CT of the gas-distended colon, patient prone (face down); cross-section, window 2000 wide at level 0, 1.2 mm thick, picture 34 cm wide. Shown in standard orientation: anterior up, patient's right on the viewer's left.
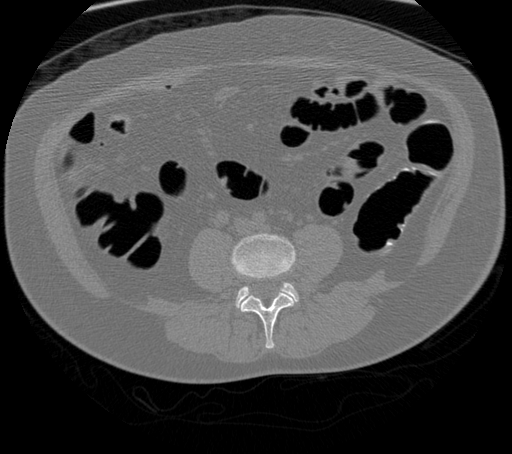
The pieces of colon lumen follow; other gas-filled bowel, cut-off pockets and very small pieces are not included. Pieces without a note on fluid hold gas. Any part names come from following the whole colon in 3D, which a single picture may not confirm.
Pixels: a box is [left, top, right, bottom], an outline [x, y, x, y, ...], a point [x, y].
Height: about 1 cm above the top of the iliac crests. 4 separate pieces of colon lumen.
| Part | Side | Place | Width | Content |
| --- | --- | --- | --- | --- |
| loop of colon | on the patient's right | outline [95, 192, 109, 195, 117, 204, 127, 202, 132, 211, 137, 208, 137, 195, 154, 195, 160, 201, 161, 214, 124, 253, 116, 255, 110, 252, 112, 243, 103, 247, 99, 242, 100, 236, 110, 230, 116, 221, 106, 223, 109, 214, 104, 213, 93, 222, 83, 224, 78, 215, 77, 205] | 2.0 cm | gas |
| loop of colon | on the patient's right | outline [150, 236, 156, 238, 159, 243, 160, 249, 158, 257, 155, 262, 150, 266, 137, 266, 128, 258] | 1.4 cm | gas |
| loop of colon | on the patient's left | outline [417, 171, 430, 180, 410, 211, 403, 216, 402, 222, 396, 223, 399, 230, 396, 238, 388, 237, 379, 248, 362, 248, 353, 229, 364, 203, 373, 193, 393, 182, 400, 173, 415, 175] | 2.6 cm | gas-filled; some tagged residue lies along the wall |
| loop of colon | on the patient's left | [407, 125, 452, 168] | 2.6 cm | gas |
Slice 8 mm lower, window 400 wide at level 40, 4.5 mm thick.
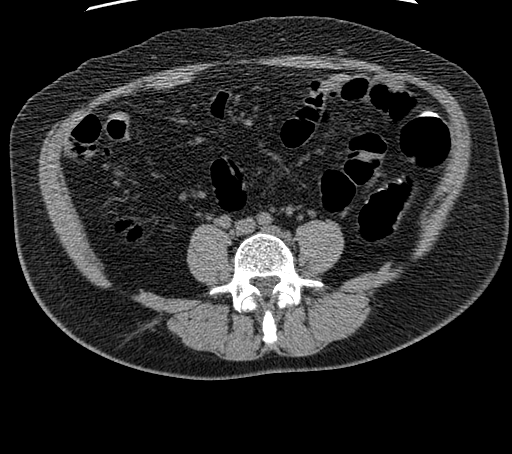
The open lumen of the colon shows in 2 places.
| Part | Side | Place | Width | Content |
| --- | --- | --- | --- | --- |
| loop of colon | on the patient's left | outline [391, 186, 395, 186, 401, 192, 398, 199, 399, 205, 393, 217, 389, 220, 387, 228, 384, 230, 374, 235, 366, 233, 360, 222, 362, 211, 370, 203, 373, 196, 380, 195, 383, 192, 391, 194] | 1.9 cm | gas |
| loop of colon | on the patient's left | [402, 118, 447, 163] | 2.6 cm | gas, with bright residue at its wall |
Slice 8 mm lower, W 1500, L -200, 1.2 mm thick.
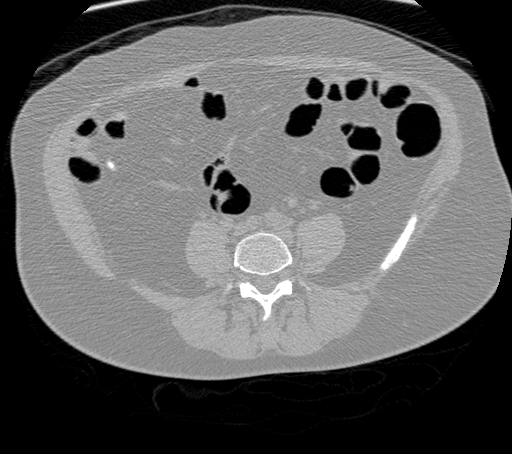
One piece of colon lumen.
| Part | Side | Place | Width |
| --- | --- | --- | --- |
| loop of colon | on the patient's left | [397, 104, 439, 156] | 2.7 cm |